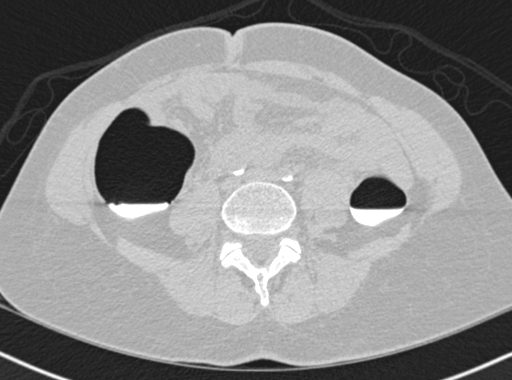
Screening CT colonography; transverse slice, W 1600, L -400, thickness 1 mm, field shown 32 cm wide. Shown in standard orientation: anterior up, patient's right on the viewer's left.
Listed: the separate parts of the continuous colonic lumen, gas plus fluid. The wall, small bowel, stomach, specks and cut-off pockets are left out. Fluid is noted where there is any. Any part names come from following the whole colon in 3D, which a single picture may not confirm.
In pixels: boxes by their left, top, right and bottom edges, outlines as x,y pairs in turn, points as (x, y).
Patient supine: fluid settles along the back wall.
The slice lies at the top of the iliac crests. 2 separate pieces of colon lumen.
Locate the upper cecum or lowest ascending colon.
On the patient's right, (l=95, t=109, r=193, b=218), 5.5 cm wide, 10% of it is fluid, contrast-tagged, about 900 HU, up to 11 mm deep, fluid at (l=109, t=201, r=168, b=218).
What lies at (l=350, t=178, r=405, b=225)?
Descending colon, 2.7 cm wide, 35% of it is fluid, tagged (1010 HU), up to 12 mm deep, fluid at (l=350, t=206, r=402, b=225).